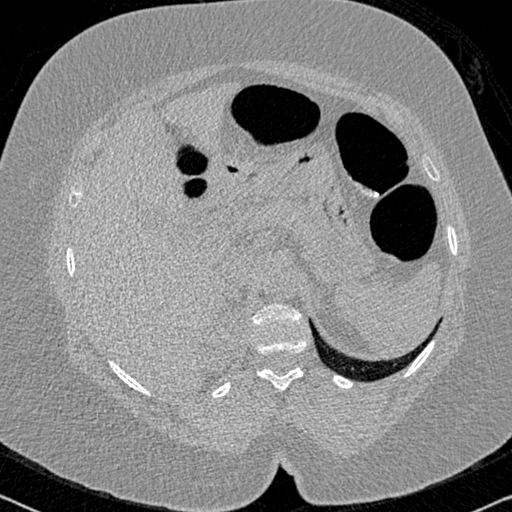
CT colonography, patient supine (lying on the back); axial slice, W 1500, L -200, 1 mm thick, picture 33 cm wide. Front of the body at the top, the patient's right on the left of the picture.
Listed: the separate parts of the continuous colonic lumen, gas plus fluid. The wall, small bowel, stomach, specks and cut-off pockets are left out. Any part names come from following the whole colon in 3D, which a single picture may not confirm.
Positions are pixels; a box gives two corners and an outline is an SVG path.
The slice lies about 13 cm above the top of the iliac crests. The open lumen of the colon shows in 5 places.
1. Loop of colon, on the patient's right: x1=177 y1=147 x2=206 y2=174; 1.4 cm wide; no fluid.
2. Loop of colon, on the patient's right: x1=185 y1=179 x2=205 y2=196; 1.1 cm wide; gas-filled, no fluid.
3. Loop of colon, near the midline: x1=232 y1=84 x2=319 y2=144; 3.5 cm wide; filled with gas.
4. Loop of colon, on the patient's left: x1=336 y1=113 x2=408 y2=194; 3.7 cm wide; gas only.
5. Loop of colon, on the patient's left: x1=370 y1=185 x2=436 y2=260; 4.0 cm wide; gas-filled, no fluid.